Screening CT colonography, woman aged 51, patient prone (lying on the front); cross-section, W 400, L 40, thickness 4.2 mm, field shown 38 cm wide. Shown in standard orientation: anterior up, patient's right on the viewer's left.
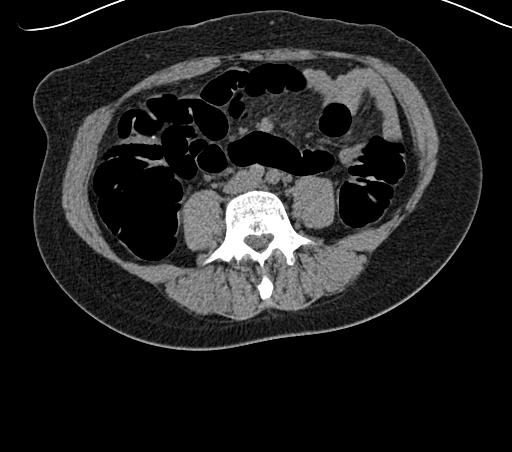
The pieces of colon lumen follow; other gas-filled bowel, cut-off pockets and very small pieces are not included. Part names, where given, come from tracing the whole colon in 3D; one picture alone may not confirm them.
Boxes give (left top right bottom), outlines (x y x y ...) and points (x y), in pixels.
Level: about 1 cm above the iliac crests. The open lumen of the colon shows in 4 places.
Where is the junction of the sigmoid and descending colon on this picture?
On the patient's left, outline (374 138 388 145 399 146 401 149 396 149 395 152 403 164 403 171 393 182 389 182 383 177 378 178 374 174 363 175 350 171 351 167 355 168 366 164 360 158 366 155 364 150 373 143), 2.4 cm wide, no fluid; descending colon near the sigmoid colon, on the patient's left, (370 182 391 203), 0.9 cm wide, no fluid.
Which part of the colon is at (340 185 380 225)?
Descending colon, 2.2 cm wide, filled with gas.
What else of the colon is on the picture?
Cecum near the ascending colon, on the patient's right, outline (123 145 125 149 130 145 159 146 159 157 138 152 128 152 126 157 144 163 139 167 143 172 167 168 172 176 166 179 180 186 180 198 172 201 174 206 178 205 175 229 164 238 173 241 173 245 161 257 137 254 122 239 123 224 113 232 101 214 100 199 113 191 122 195 125 188 118 187 118 179 98 192 96 175 102 164 121 156 118 152), 4.1 cm wide, gas only.